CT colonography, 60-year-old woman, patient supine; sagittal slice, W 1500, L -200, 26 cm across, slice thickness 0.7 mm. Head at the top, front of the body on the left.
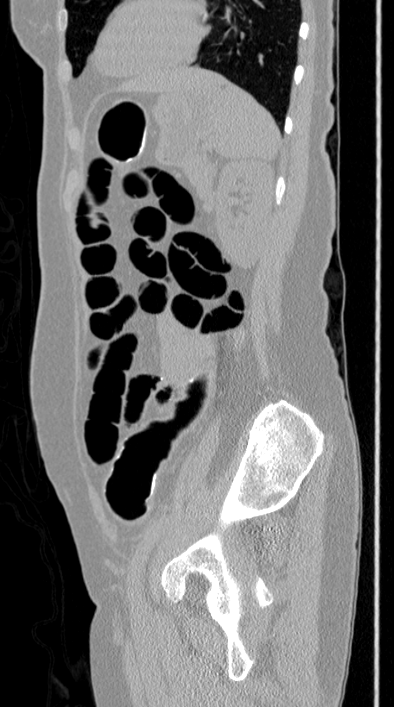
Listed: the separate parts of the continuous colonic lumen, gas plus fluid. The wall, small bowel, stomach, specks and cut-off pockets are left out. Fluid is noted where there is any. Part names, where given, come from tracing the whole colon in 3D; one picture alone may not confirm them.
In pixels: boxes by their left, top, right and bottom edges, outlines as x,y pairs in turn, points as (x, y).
The plane lies 6 cm left of the midline. The open lumen of the colon shows in 2 places.
1. Splenic flexure: (l=99, t=102, r=146, b=160); 3.0 cm wide; a little fluid, tagged bright, near 580 HU, up to 5 mm deep, fluid at (l=138, t=136, r=145, b=151).
2. Junction of the sigmoid and descending colon: outline (198,382,203,394,200,406,176,431,166,456,158,462,151,476,155,478,151,500,143,502,145,510,139,516,122,517,111,506,106,492,125,443,135,434,148,430,151,424,173,420,178,403,190,397,191,387); 2.9 cm wide; gas, with bright residue at its wall.